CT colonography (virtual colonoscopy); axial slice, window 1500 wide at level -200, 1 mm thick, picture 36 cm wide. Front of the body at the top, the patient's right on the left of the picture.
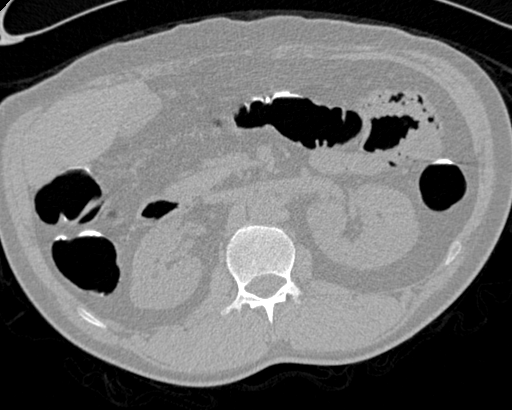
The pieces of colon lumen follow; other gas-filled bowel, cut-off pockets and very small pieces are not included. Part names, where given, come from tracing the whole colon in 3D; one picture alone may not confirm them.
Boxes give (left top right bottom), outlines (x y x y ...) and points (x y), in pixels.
Position: prone (lying on the front), as the fluid layers on the front side.
Level: about 11 cm above the top of the iliac crests. Colon lumen: 5 pieces.
1. Transverse colon near the right colic (hepatic) flexure, on the patient's right: outline (78 172 94 181 99 188 99 196 95 195 89 199 73 218 68 218 60 211 54 223 44 221 36 209 35 198 38 192 57 177); 2.6 cm wide; gas-filled, no fluid.
2. Ascending colon near the right colic (hepatic) flexure, on the patient's right: (53 230 118 293); 3.6 cm wide; 5% of it is fluid, tagged bright, near 760 HU, up to 6 mm deep, fluid at (78 230 101 237) and (56 235 68 241).
3. Transverse colon near the right colic (hepatic) flexure, on the patient's right: (80 207 98 222); 0.4 cm wide; gas-filled, no fluid.
4. Transverse colon, on the patient's left: outline (279 92 300 95 302 99 329 110 339 108 343 123 347 111 354 112 360 120 360 128 353 136 331 146 325 138 320 145 316 138 311 148 284 135 271 123 251 127 237 124 235 118 240 109 244 107 249 113 255 97 271 97); 2.9 cm wide; 5% of it is fluid, contrast-tagged, about 510 HU, fluid at (254 92 301 104).
5. Descending colon, on the patient's left: (420 159 464 209); 3.1 cm wide; about 5% fluid, tagged bright, near 780 HU, up to 5 mm deep, fluid at (433 159 452 165).